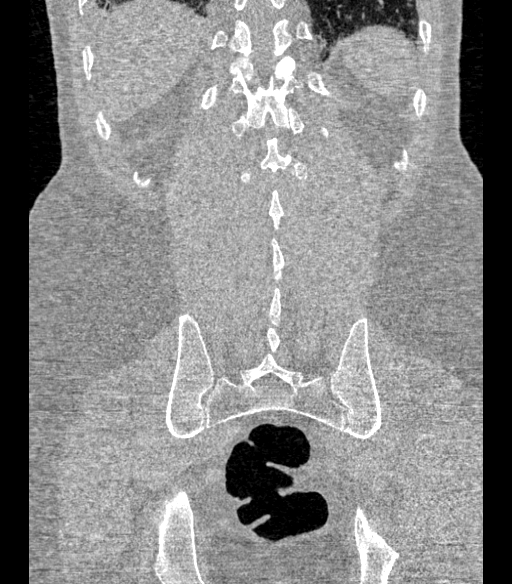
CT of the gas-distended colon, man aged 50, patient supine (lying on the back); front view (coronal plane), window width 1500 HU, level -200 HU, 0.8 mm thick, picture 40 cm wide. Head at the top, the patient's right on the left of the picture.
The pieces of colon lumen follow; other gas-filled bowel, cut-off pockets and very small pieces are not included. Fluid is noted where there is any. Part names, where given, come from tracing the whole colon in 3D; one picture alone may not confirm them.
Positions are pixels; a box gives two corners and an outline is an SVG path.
The open lumen of the colon shows in one place.
Colonic loop, across the midline, at outline M265 424L293 427L304 435L309 446L306 461L298 466L271 460L264 464L290 477L291 484L274 489L279 496L314 492L322 497L327 511L322 525L270 539L254 530L271 517L270 513H263L247 524L241 522L237 510L253 498H240L228 492L226 467L235 446L243 442L257 446L249 439L250 433Z: 3.2 cm wide.